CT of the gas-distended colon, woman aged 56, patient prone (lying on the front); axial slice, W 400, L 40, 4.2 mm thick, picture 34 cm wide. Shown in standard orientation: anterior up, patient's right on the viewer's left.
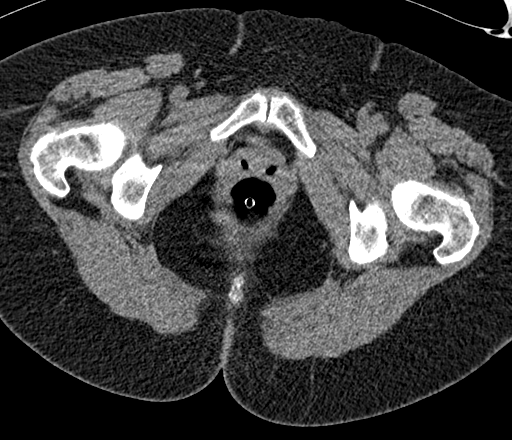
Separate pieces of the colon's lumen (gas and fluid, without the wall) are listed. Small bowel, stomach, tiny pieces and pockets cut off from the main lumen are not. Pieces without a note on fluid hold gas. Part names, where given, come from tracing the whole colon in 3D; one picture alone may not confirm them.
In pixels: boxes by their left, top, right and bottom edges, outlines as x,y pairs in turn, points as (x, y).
Height: about 16 cm below the iliac crests. The open lumen of the colon shows in one place.
Rectum, near the midline, at outline (245,181,257,182,260,185,268,186,271,191,272,197,259,206,256,206,256,199,251,193,249,193,243,199,243,201,241,201,234,190,239,184): 1.1 cm wide.